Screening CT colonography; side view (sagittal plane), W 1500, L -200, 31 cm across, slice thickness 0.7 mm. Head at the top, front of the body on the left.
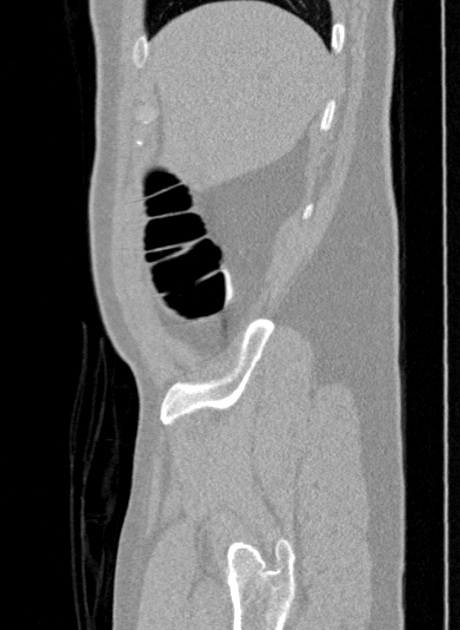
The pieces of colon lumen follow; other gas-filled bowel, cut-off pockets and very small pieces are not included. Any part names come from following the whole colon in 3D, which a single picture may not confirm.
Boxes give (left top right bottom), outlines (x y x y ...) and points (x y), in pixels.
Patient supine: fluid settles along the posterior wall.
The plane lies 12 cm right of the midline. The open lumen of the colon shows in 5 places.
1. Ascending colon: outline (154 171 169 173 177 179 178 182 146 195 146 178 151 172); 1.3 cm wide; filled with gas.
2. Upper cecum or lowest ascending colon: (145 214 205 249); 1.9 cm wide; no fluid.
3. Ascending colon near the cecum: (146 185 190 215); 1.6 cm wide; filled with gas.
4. Cecum near the ascending colon: (146 248 179 261); 0.6 cm wide; no fluid.
5. Cecum near the ascending colon: outline (206 238 220 251 218 267 194 282 197 284 225 270 233 294 216 312 187 318 168 305 164 297 169 293 166 290 159 292 152 269 158 263 186 254); 2.4 cm wide; about 5% fluid, contrast-tagged, about 420 HU, up to 8 mm deep, fluid at (222 270 233 303).